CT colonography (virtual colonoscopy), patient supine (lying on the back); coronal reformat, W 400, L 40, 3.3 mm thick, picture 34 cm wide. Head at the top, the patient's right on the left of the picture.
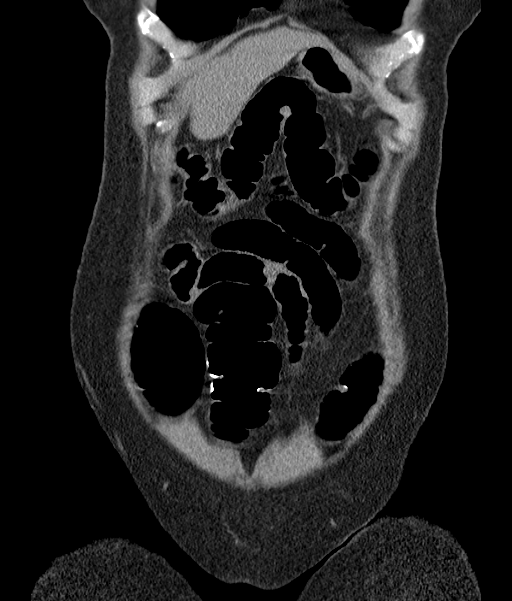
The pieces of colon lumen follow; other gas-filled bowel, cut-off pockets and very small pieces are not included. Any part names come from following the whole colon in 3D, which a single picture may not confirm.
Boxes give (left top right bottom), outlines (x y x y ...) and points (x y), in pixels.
Colon lumen: 7 pieces.
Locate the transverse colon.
Near the midline, outline (278 78 301 83 312 95 313 112 319 117 323 137 316 148 327 153 333 163 332 174 323 183 328 185 337 178 342 199 342 204 332 211 313 206 292 180 285 142 291 135 286 133 286 125 294 111 288 103 277 107 281 117 270 151 261 151 262 158 254 159 261 170 256 180 247 179 253 187 244 195 237 193 230 183 234 179 223 170 224 154 236 150 232 140 244 124 243 112), 2.5 cm wide, filled with gas; on the patient's left, (345 177 357 193), 0.7 cm wide, gas-filled, no fluid; on the patient's left, (357 153 374 170), 1.0 cm wide, gas only.
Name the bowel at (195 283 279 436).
Sigmoid colon, 3.2 cm wide, gas, with bright residue at its wall.
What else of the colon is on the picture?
Cecum, on the patient's right, (134 306 203 408), 4.3 cm wide, gas only.
Right colic (hepatic) flexure, on the patient's right, outline (195 157 202 161 201 169 204 171 197 177 197 180 193 182 195 184 205 183 212 178 215 181 213 192 222 193 223 195 222 199 215 201 210 209 204 211 196 206 197 202 192 198 189 198 187 195 187 192 190 189 188 183 192 176 184 165), 1.4 cm wide, gas only.
Sigmoid colon, on the patient's left, outline (362 363 373 364 378 369 379 375 374 384 372 400 364 407 357 421 340 434 327 433 322 425 322 408 332 394 343 395 350 392 350 387 343 382 343 379 353 366), 2.2 cm wide, no fluid.